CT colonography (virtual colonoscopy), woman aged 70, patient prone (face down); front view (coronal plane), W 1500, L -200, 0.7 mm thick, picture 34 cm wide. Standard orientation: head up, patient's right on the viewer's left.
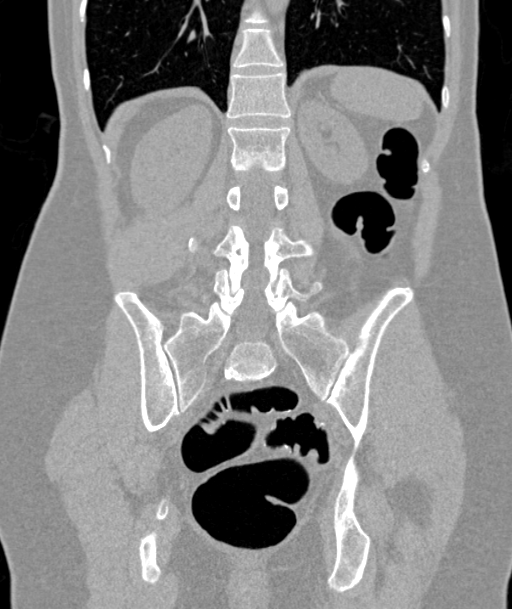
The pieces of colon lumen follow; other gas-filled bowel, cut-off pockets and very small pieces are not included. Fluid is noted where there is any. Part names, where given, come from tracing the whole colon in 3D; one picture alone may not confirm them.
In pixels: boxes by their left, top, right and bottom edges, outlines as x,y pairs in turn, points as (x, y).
6 separate pieces of colon lumen.
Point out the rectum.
Across the midline, (l=192, t=459, r=307, b=548), 4.5 cm wide.
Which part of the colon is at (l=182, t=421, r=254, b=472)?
Sigmoid colon near the rectum, 2.4 cm wide.
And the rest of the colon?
Sigmoid colon, near the midline, (l=230, t=387, r=297, b=411), 1.5 cm wide.
Sigmoid colon, on the patient's left, outline (303,413,308,413,313,418,312,422,315,428,320,429,325,434,327,460,324,462,319,461,319,452,315,448,310,448,306,454,302,455,301,446,296,441,292,448,286,443,279,445,267,443,267,438,276,429,279,419,283,421,288,417,294,421), 1.7 cm wide.
Sigmoid-descending junction, on the patient's left, outline (357,192,377,193,390,205,394,219,385,230,392,231,392,234,386,245,377,252,371,252,366,247,366,241,362,236,364,219,361,214,356,218,352,234,339,228,333,219,333,209,337,202,348,194), 2.0 cm wide.
Descending colon running into the splenic flexure, on the patient's left, (l=377, t=128, r=417, b=198), 2.2 cm wide.